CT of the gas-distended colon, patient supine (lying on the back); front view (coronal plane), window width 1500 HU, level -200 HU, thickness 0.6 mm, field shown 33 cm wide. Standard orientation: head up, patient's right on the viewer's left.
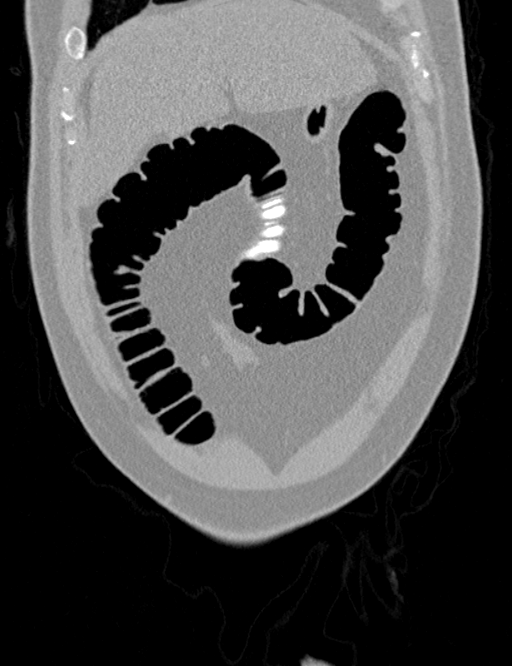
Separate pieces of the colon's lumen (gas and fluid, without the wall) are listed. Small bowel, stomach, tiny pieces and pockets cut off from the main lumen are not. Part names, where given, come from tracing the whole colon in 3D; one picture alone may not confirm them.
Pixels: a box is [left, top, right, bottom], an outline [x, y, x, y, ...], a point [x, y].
9 separate pieces of colon lumen.
| Part | Side | Place | Width | Content |
| --- | --- | --- | --- | --- |
| stretch from the transverse colon to the ascending colon | on the patient's right | outline [227, 125, 257, 136, 278, 158, 261, 178, 279, 170, 285, 175, 276, 188, 282, 190, 284, 212, 274, 219, 283, 231, 268, 238, 278, 240, 278, 248, 241, 258, 262, 238, 266, 221, 252, 177, 245, 173, 232, 186, 189, 204, 174, 227, 153, 231, 159, 238, 156, 251, 148, 259, 131, 255, 142, 267, 121, 263, 112, 272, 137, 275, 138, 282, 122, 287, 136, 288, 137, 296, 104, 303, 90, 247, 94, 230, 104, 226, 101, 205, 121, 201, 113, 189, 125, 175, 136, 173, 146, 181, 141, 165, 155, 146, 173, 150, 179, 138, 193, 145, 195, 129] | 3.7 cm | 10% of it is fluid, contrast-tagged, about 660 HU, fluid at [241, 189, 284, 258] |
| ascending colon | on the patient's right | outline [144, 308, 148, 312, 147, 316, 149, 319, 148, 322, 143, 326, 138, 326, 132, 329, 119, 329, 118, 331, 115, 331, 112, 328, 112, 323, 114, 320] | 1.0 cm | filled with gas |
| ascending colon | on the patient's right | outline [151, 329, 158, 330, 163, 337, 160, 345, 156, 345, 146, 351, 139, 353, 136, 356, 129, 358, 128, 360, 125, 360, 123, 353, 119, 347, 120, 344, 126, 339, 137, 336, 138, 334, 147, 333] | 1.2 cm | filled with gas |
| upper cecum or lowest ascending colon | on the patient's right | outline [162, 349, 167, 349, 172, 354, 173, 362, 171, 365, 160, 368, 159, 370, 152, 373, 141, 385, 136, 387, 136, 384, 139, 382, 130, 376, 129, 367, 132, 364, 141, 361, 142, 359, 152, 356] | 1.2 cm | filled with gas |
| cecum near the ascending colon | on the patient's right | outline [177, 368, 190, 379, 190, 390, 177, 400, 164, 407, 160, 407, 158, 411, 149, 411, 140, 394, 142, 392, 145, 393, 146, 388, 151, 387, 173, 369] | 1.6 cm | filled with gas |
| cecum near the ascending colon | on the patient's right | outline [191, 397, 198, 399, 200, 402, 200, 407, 186, 420, 180, 423, 173, 431, 167, 433, 164, 430, 163, 424, 159, 421, 159, 417] | 1.2 cm | filled with gas |
| cecum | on the patient's right | outline [204, 412, 209, 413, 212, 419, 211, 422, 213, 431, 211, 435, 205, 440, 195, 443, 179, 440, 176, 437, 177, 434, 196, 417] | 1.4 cm | no fluid |
| transverse colon | near the midline | outline [266, 259, 274, 259, 289, 270, 291, 283, 280, 288, 277, 296, 280, 299, 297, 290, 296, 311, 300, 317, 305, 312, 306, 292, 313, 295, 322, 314, 330, 316, 316, 285, 326, 285, 342, 295, 354, 305, 352, 311, 319, 335, 286, 343, 259, 340, 256, 336, 262, 327, 258, 324, 250, 332, 239, 328, 233, 312, 244, 304, 231, 302, 232, 290, 241, 283, 238, 279, 234, 281, 232, 275, 243, 262] | 2.5 cm | gas-filled, no fluid |
| transverse colon near the left colic (splenic) flexure | on the patient's left | outline [380, 91, 393, 94, 404, 113, 395, 130, 404, 135, 399, 152, 379, 142, 372, 145, 383, 158, 391, 156, 394, 160, 385, 169, 397, 175, 398, 184, 387, 193, 398, 194, 399, 206, 393, 211, 400, 215, 400, 221, 397, 231, 384, 238, 388, 247, 381, 254, 379, 271, 367, 291, 357, 298, 326, 276, 328, 265, 335, 263, 335, 250, 348, 246, 338, 241, 339, 225, 345, 215, 353, 217, 356, 213, 346, 208, 342, 199, 339, 143, 354, 111, 367, 96] | 3.1 cm | filled with gas |